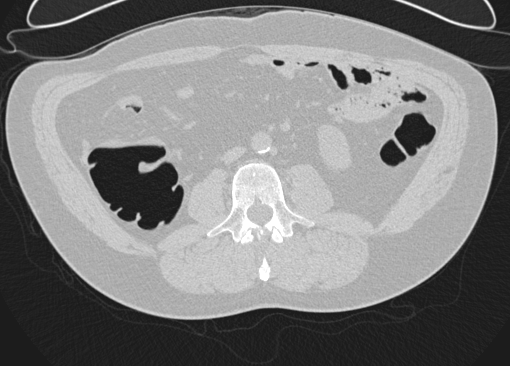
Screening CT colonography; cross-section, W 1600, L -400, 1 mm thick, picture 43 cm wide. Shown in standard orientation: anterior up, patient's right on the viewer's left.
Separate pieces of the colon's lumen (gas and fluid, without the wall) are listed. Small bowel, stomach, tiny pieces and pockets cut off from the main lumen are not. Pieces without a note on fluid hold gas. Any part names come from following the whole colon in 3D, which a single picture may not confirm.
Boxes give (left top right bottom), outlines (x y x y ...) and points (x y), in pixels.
The fluid lies against the anterior wall of the bowel, so the patient is prone.
Level: about 4 cm above the top of the iliac crests. 3 separate pieces of colon lumen.
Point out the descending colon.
On the patient's left, outline (390 140 394 143 405 157 394 165 388 164 384 161 380 154 383 146), 1.6 cm wide; on the patient's left, outline (413 113 421 115 426 122 434 128 434 134 427 143 416 146 415 152 409 154 397 138 395 132 402 124 404 117), 2.5 cm wide.
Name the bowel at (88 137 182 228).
Cecum near the ascending colon, 3.8 cm wide, 10% of it is fluid, untagged (0 HU), up to 10 mm deep, fluid at (97 137 165 148).